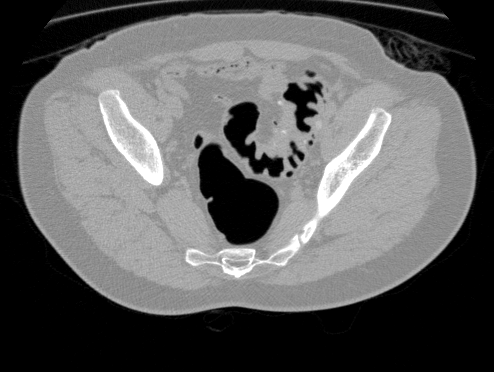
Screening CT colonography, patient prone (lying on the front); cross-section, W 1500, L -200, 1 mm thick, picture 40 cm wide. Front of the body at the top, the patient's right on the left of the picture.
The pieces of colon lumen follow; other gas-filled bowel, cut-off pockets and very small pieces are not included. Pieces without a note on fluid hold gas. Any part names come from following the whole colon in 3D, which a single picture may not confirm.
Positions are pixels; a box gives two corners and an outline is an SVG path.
The slice lies about 10 cm below the iliac crests. The open lumen of the colon shows in 3 places.
1. Rectosigmoid region, near the midline: outline M209 145H217L222 156L245 179L258 181L275 193V213L263 234L253 241H229L209 211L208 203L214 198L212 195L205 197L201 191L199 167L201 152Z; 4.9 cm wide.
2. Sigmoid colon, near the midline: outline M242 103L253 104L258 113L254 128L245 136L244 144L249 146L253 142V157L258 161L263 154L273 161L281 159L282 169L278 175H271L266 166L261 171H255L250 164V158L247 155H242L227 138L224 128L234 117L230 110Z; 1.9 cm wide.
3. Sigmoid colon, on the patient's left: outline M289 84H295L302 91L308 90L310 88V84L320 85V93L315 90L313 92L315 101L309 100L305 104L308 109L315 112L312 115H307L302 119L303 123L309 127L307 131L300 129L297 125V104L284 96L289 88Z; 1.2 cm wide.
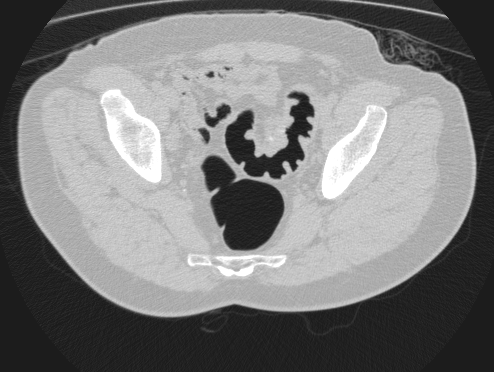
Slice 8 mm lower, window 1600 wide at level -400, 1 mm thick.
The open lumen of the colon shows in 2 places.
1. Rectosigmoid region, near the midline: outline M209 157L219 158L228 166L234 174L231 184L241 180L256 181L270 185L280 194L282 213L269 237L256 247L232 248L226 242V224L218 223L212 203L220 187L209 189L203 168Z; 4.7 cm wide.
2. Sigmoid colon, across the midline: outline M293 93L305 95L313 113L305 117L311 127L306 131L308 135L299 133L296 137L303 154L302 159L295 160L296 166L293 170L290 163L283 160L281 166L285 173L279 177L271 176L267 170L261 175L249 174L244 169L246 162L242 160L238 163L229 151L226 143L228 126L249 111L252 116L251 127L243 133L244 139L253 142V155L256 158L263 155L267 158L273 157L289 143L286 132L295 121L290 113L291 109L300 102L299 98L290 96Z; 1.7 cm wide.
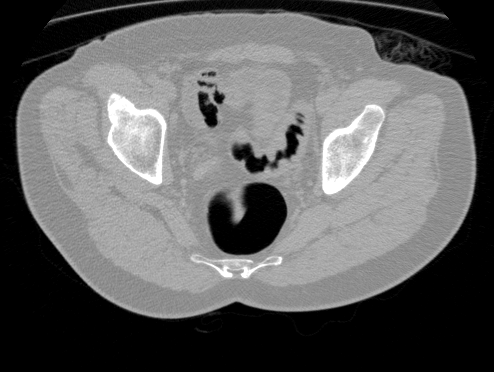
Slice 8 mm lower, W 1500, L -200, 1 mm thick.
3 separate pieces of colon lumen.
1. Rectosigmoid region, near the midline: x1=209 y1=184 x2=285 y2=253; 3.2 cm wide.
2. Sigmoid colon, near the midline: outline M245 146H247L250 149L249 152L254 158L261 160L264 156L265 157L267 162L261 170L251 171L246 164L247 158L245 156L237 158L235 155V150H241Z; 1.0 cm wide.
3. Sigmoid colon, near the midline: outline M291 126L298 127L301 133L296 131L294 132V136L297 143L294 148V152L286 156V150L288 148L287 133L292 129Z; 0.8 cm wide.